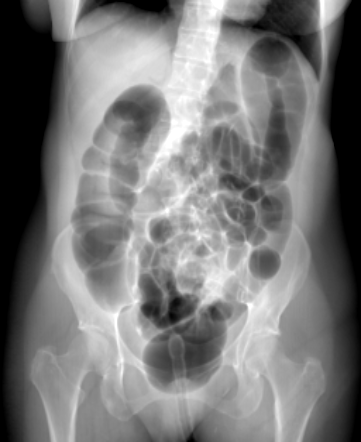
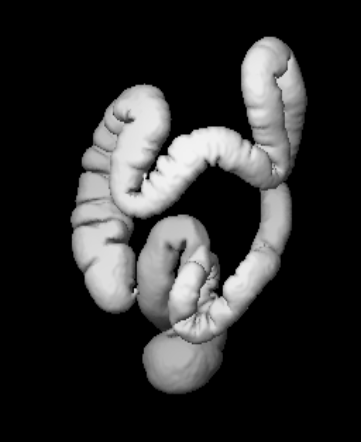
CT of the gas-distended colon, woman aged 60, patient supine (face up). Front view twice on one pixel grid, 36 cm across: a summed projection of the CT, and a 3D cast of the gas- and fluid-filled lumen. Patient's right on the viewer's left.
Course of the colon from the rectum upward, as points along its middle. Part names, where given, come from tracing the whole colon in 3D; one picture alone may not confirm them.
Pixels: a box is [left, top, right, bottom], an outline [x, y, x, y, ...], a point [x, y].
Rectum: [173, 383] to [199, 358] to [205, 332] to [197, 318].
Upper rectum or lowest sigmoid colon: [197, 318] to [169, 306] to [157, 282].
Sigmoid colon: [157, 282] to [160, 246] to [191, 233] to [189, 268] to [194, 288] to [221, 312] to [212, 310] to [210, 279] to [203, 254] to [190, 279] to [181, 306] to [198, 331] to [228, 311] to [245, 281] to [257, 267].
Sigmoid-descending junction: [257, 267] to [264, 264] to [275, 234] to [278, 215].
Descending colon: [278, 215] to [271, 186] to [280, 151] to [287, 118] to [286, 84] to [279, 66].
Left colic (splenic) flexure: [279, 66] to [264, 57] to [260, 92].
Transverse colon: [260, 92] to [269, 127] to [275, 162] to [254, 172] to [226, 147] to [193, 154] to [167, 186] to [136, 205] to [126, 175] to [144, 138] to [151, 121].
Right colic (hepatic) flexure: [151, 121] to [137, 102] to [127, 121].
Ascending colon: [127, 121] to [114, 153] to [108, 191] to [104, 209].
Upper cecum or lowest ascending colon: [104, 209] to [100, 241].
Cecum: [100, 241] to [108, 271].
Centerline length 172 cm. Gas 1,740 mL, fluid 100 mL. Most fluid lies in the ascending colon (60 mL). The lumen is widest in the ascending colon (4.8 cm). The splenic flexure is 16 cm and the hepatic flexure 11 cm above the top of the iliac crests.